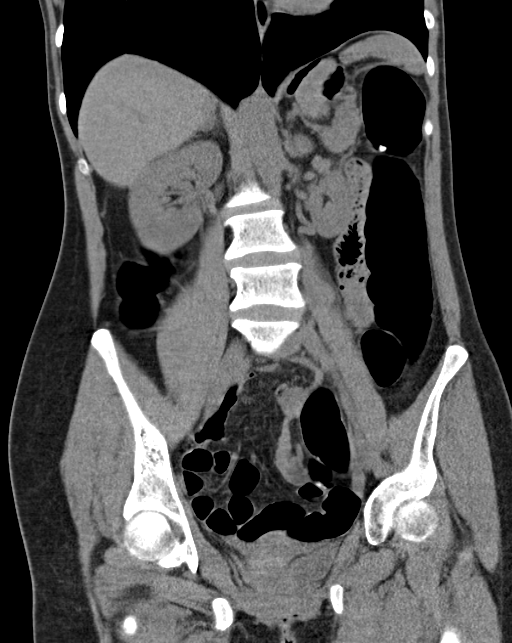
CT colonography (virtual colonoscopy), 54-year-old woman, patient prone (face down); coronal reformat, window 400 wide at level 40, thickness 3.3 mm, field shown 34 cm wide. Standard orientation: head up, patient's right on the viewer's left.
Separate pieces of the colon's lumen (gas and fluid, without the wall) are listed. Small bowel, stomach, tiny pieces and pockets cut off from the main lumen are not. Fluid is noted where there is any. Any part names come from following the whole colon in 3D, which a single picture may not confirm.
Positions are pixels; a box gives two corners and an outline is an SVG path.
Colon lumen: 5 pieces.
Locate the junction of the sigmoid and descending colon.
On the patient's left, x1=363 y1=332 x2=402 y2=384, 2.2 cm wide.
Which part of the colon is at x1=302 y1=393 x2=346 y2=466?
Sigmoid colon, 2.6 cm wide.
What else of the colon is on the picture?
Ascending colon near the right colic (hepatic) flexure, on the patient's right, x1=120 y1=266 x2=154 y2=324, 2.1 cm wide.
Descending colon running into the left colic (splenic) flexure, on the patient's left, x1=364 y1=68 x2=423 y2=152, 3.9 cm wide.
Transverse colon, on the patient's left, x1=366 y1=163 x2=430 y2=347, 3.9 cm wide.